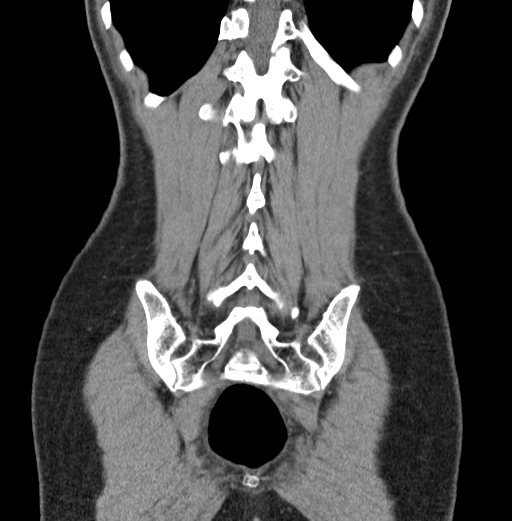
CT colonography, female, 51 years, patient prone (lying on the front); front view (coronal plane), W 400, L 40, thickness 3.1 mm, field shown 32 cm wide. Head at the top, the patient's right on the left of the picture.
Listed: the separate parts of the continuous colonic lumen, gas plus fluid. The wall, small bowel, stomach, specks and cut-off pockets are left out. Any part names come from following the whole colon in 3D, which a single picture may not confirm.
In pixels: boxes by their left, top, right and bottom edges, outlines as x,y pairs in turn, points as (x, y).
The open lumen of the colon shows in one place.
1. Rectum, near the midline: (l=210, t=387, r=283, b=464); 4.2 cm wide; no fluid.